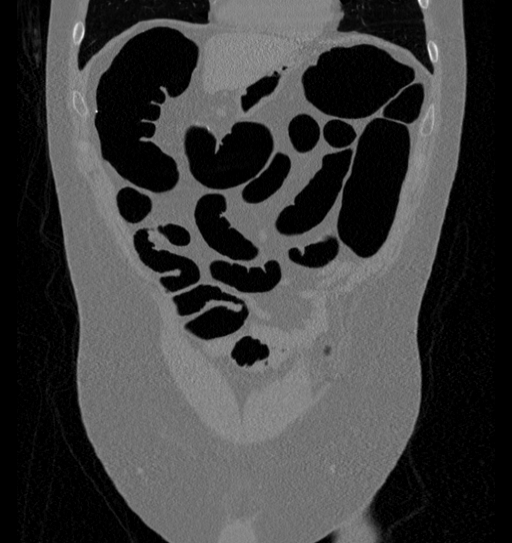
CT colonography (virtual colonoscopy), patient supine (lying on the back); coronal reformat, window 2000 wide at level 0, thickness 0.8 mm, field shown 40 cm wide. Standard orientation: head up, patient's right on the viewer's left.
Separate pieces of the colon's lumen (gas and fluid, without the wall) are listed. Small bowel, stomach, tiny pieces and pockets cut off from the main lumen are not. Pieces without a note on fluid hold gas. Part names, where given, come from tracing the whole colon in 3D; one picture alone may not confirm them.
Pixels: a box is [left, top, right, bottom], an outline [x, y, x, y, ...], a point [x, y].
The open lumen of the colon shows in 5 places.
| Part | Side | Place | Width |
| --- | --- | --- | --- |
| transverse colon running into the right colic (hepatic) flexure | on the patient's right | outline [159, 27, 178, 31, 197, 47, 187, 86, 173, 96, 160, 85, 164, 99, 149, 101, 159, 108, 158, 117, 139, 121, 153, 124, 154, 130, 151, 136, 142, 135, 138, 140, 150, 141, 175, 163, 175, 183, 159, 192, 124, 177, 103, 157, 95, 124, 101, 77, 129, 40] | 4.5 cm |
| transverse colon | near the midline | [185, 122, 272, 188] | 3.6 cm |
| splenic flexure running into the transverse colon | on the patient's left | [302, 44, 413, 118] | 5.5 cm |
| descending colon | on the patient's left | [338, 119, 409, 256] | 4.3 cm |
| descending colon near the splenic flexure | on the patient's left | [384, 84, 422, 122] | 2.2 cm |